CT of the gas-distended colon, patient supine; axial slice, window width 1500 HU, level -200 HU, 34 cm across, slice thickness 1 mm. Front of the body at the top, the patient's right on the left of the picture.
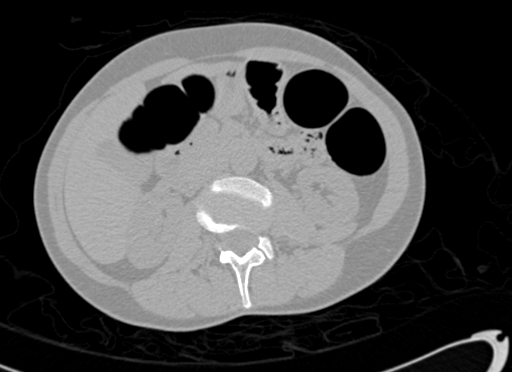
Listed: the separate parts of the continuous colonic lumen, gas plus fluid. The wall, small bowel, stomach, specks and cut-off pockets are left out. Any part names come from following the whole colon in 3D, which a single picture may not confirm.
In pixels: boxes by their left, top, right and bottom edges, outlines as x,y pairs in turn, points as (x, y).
Height: about 5 cm above the top of the iliac crests. Colon lumen: 3 pieces.
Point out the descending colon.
On the patient's left, (l=326, t=108, r=384, b=174), 3.6 cm wide, gas-filled, no fluid.
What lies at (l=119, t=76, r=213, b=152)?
Right colic (hepatic) flexure, 3.5 cm wide, gas-filled, no fluid.
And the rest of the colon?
Transverse colon, on the patient's left, (l=284, t=70, r=347, b=127), 3.7 cm wide, gas-filled, no fluid.